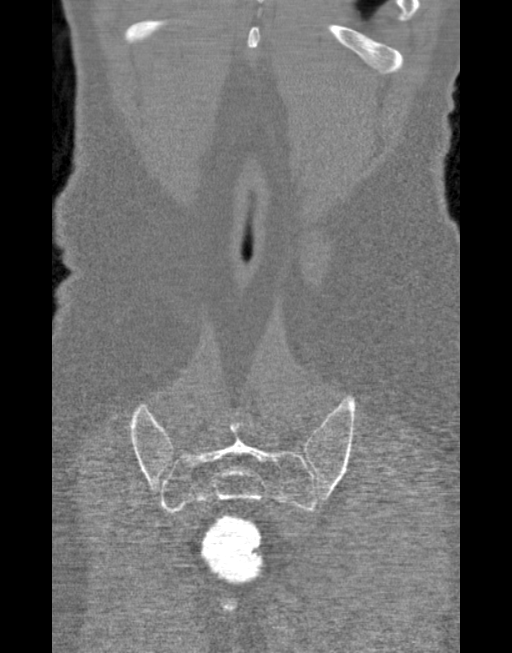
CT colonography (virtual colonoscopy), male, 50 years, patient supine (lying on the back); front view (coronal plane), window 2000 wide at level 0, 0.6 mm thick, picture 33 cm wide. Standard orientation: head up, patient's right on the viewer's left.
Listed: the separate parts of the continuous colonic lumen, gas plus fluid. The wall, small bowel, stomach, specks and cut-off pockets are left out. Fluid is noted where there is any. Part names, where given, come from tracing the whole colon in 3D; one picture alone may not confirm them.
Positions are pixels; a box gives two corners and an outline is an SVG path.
The open lumen of the colon shows in one place.
1. Rectum near the sigmoid colon, near the midline: x1=202 y1=516 x2=262 y2=582; 3.3 cm wide; filled with fluid, contrast-tagged, about 1110 HU.